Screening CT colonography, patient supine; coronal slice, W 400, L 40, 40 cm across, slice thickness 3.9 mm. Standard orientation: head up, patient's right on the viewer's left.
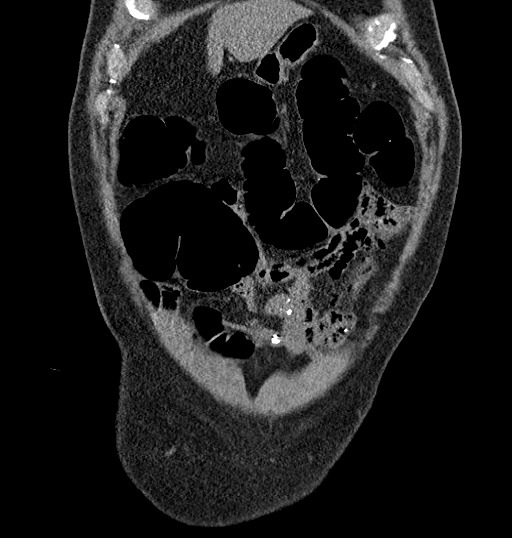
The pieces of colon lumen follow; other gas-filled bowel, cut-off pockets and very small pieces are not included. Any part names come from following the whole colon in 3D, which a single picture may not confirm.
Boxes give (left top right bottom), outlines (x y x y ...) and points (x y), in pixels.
Colon lumen: 10 pieces.
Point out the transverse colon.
On the patient's right, (121 117 190 183), 4.2 cm wide, gas only; on the patient's right, (193 144 201 158), 0.7 cm wide, gas only; near the midline, (218 80 274 132), 3.9 cm wide, filled with gas; near the midline, outline (265 140 277 144 283 158 280 168 287 171 294 189 292 202 279 212 277 220 281 221 297 204 306 204 324 225 323 238 299 246 279 245 262 238 257 225 250 220 253 214 245 197 250 192 245 187 249 179 245 168 247 153 254 144), 3.4 cm wide, no fluid; on the patient's left, outline (319 57 333 59 342 71 337 77 347 93 338 100 349 97 358 108 351 131 344 135 362 158 360 169 354 171 359 186 353 206 338 225 329 222 315 205 316 185 322 179 334 177 315 168 304 137 306 119 298 105 298 88 307 79 303 69), 3.4 cm wide, no fluid.
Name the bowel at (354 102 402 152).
Descending colon, 2.8 cm wide, no fluid.
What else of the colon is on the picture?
Cecum near the ascending colon, on the patient's right, (122 182 256 290), 4.9 cm wide, gas-filled, no fluid.
Sigmoid colon, on the patient's right, (198 312 218 334), 1.4 cm wide, no fluid.
Sigmoid colon, near the midline, (225 335 250 354), 1.2 cm wide, filled with gas.
Descending colon, on the patient's left, (371 142 412 184), 2.7 cm wide, no fluid.